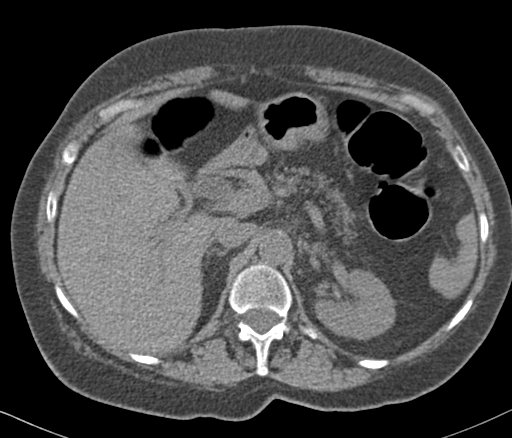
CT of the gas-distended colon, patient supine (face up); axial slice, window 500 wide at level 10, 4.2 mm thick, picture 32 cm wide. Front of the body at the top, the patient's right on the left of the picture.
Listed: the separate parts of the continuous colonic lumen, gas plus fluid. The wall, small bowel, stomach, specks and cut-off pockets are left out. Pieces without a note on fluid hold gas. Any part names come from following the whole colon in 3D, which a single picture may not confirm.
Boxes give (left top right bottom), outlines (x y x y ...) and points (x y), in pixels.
The slice lies about 13 cm above the iliac crests. The open lumen of the colon shows in 4 places.
1. Colon, on the patient's right: outline (179 101 188 104 200 102 207 112 201 123 190 132 182 133 178 140 172 143 161 136 157 131 156 124 162 115 162 111 171 103); 2.0 cm wide.
2. Colon, on the patient's left: (341 104 365 129); 1.2 cm wide.
3. Colon, on the patient's left: (350 113 423 174); 3.1 cm wide.
4. Colon, on the patient's left: (371 186 426 237); 2.9 cm wide.